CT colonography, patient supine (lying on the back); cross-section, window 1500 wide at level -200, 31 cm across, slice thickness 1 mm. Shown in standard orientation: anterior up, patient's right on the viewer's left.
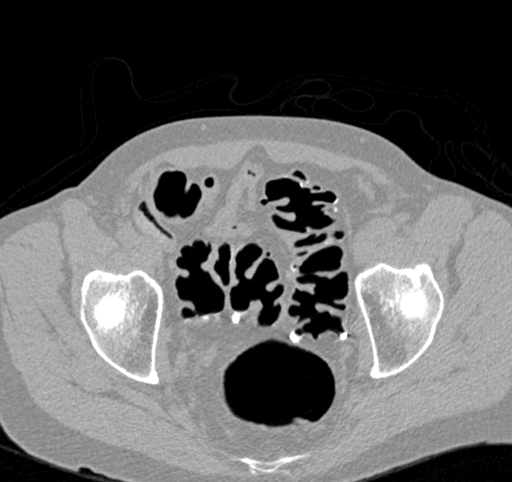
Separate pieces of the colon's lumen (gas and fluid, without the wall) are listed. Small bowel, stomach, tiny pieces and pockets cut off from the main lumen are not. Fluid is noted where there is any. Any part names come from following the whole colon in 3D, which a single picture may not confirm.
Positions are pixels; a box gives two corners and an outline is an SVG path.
Level: about 13 cm below the top of the iliac crests. 8 separate pieces of colon lumen.
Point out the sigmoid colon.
On the patient's right, outline M200 241L206 247L209 245L210 249L199 267L209 275L223 294V304L220 310L200 314L192 300L179 296L176 285L179 277L185 279L190 275L188 269L177 264L178 258L183 256L181 250L187 246L192 247L195 242Z, 1.8 cm wide; near the midline, x1=215 y1=245 x2=229 y2=284, 0.8 cm wide; near the midline, outline M250 244L257 246L261 252L244 270L243 276L250 280L259 265L267 259L272 261L277 277L267 282L264 289L272 292L278 285L282 286L281 293L272 301L273 307L279 305V311L270 324L259 322L263 309V303L259 298L250 299L244 309H235L231 303V290L240 282L235 271L236 257Z, 1.2 cm wide; near the midline, outline M281 179H289L297 183L301 189H308L311 194L332 193L335 197L332 201L314 199L310 203L312 206L322 205L319 210L331 222L319 228L306 225L304 231L278 226L273 216L287 222L296 220L297 216L294 211L277 208L286 206L290 198L285 195L265 203L261 201L268 200L267 183Z, 1.3 cm wide; on the patient's left, outline M330 247H338L341 251L339 266L311 273L329 280L342 272L346 274L345 295L332 300L334 304L343 305L344 308L319 301H316L313 307L318 313L327 312L331 317L338 318L342 330L327 328L314 337L311 332L303 330L311 318L308 316L300 319L299 314L292 315L289 309L301 304L293 298L296 290L315 294V282H301L297 279L305 275L300 267L311 255Z, 1.4 cm wide; on the patient's left, x1=296 y1=234 x2=325 y2=245, 0.5 cm wide.
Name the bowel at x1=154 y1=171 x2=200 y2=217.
Cecum, 1.8 cm wide.
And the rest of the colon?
Rectum near the sigmoid colon, near the midline, x1=225 y1=341 x2=334 y2=425, 4.9 cm wide.
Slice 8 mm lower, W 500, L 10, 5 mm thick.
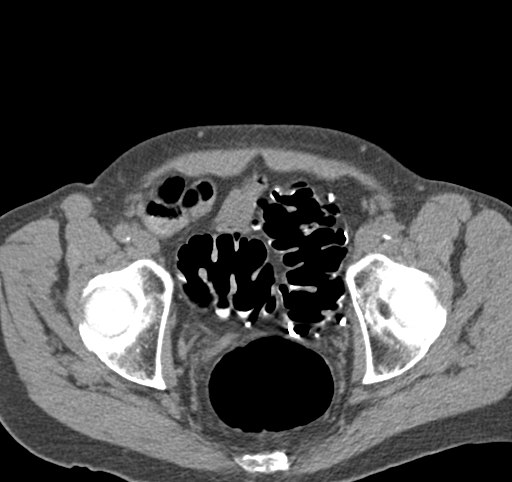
The open lumen of the colon shows in 4 places.
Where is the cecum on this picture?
On the patient's right, x1=163 y1=179 x2=181 y2=200, 0.9 cm wide.
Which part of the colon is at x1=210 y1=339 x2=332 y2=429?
Rectum near the sigmoid colon, 5.3 cm wide.
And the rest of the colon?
Sigmoid colon, near the midline, outline M206 235L211 239L208 258L213 264L219 260L217 240L221 236H230L234 253L240 249L242 239L248 244L252 240L262 244L265 255L248 273V278L255 282L267 266L271 276L268 295L254 318L255 304L246 309L235 305L239 284L233 270L228 274V290L221 293L209 276L208 267L200 265L195 273L205 292L197 297L188 291L189 281L179 267V252L192 238Z, 1.5 cm wide, gas-filled; some tagged residue lies along the wall.
Sigmoid colon, on the patient's left, outline M304 190L311 193L303 197L315 201L320 213L301 221L295 231L307 238L330 230L332 239L318 249L343 251L336 268L323 271L327 281L341 284L340 292L333 307L319 309L316 320L290 317L299 308L287 306L280 289L284 286L288 295H315L319 289L289 281L287 274L306 262L288 264L284 258L300 246L278 248L274 242L279 238L265 229L267 207L287 214L299 209L273 193L291 197Z, 1.5 cm wide, gas, with bright residue at its wall.
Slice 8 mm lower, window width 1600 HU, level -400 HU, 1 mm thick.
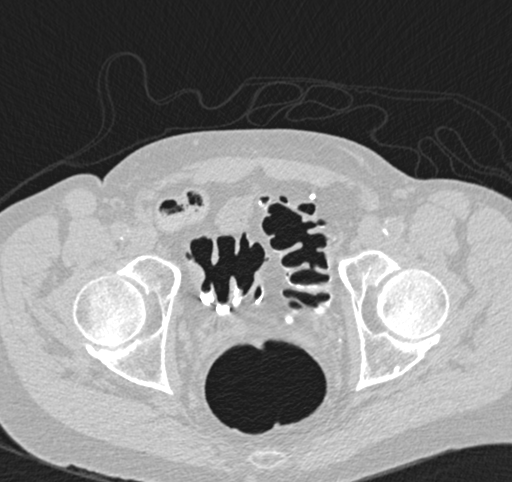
5 separate pieces of colon lumen.
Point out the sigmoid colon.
Near the midline, outline M243 234L249 248L255 243L261 247L263 260L253 272V279L245 293L231 274L226 300L219 301L212 281L208 285L209 289L202 288L206 273L195 260L191 243L200 238L210 240L212 244L209 260L214 266L220 257L218 238L231 237L234 240L233 253L237 256Z, 1.5 cm wide, gas, with bright residue at its wall; near the midline, outline M274 204H279L300 216L302 223L315 224L305 231L309 235L320 234L324 237L325 244L317 246L315 251L323 254L326 267L315 263L311 268L306 260L296 265L283 264V258L301 249L303 243L298 240L290 246L279 249L271 245L275 234L273 232L268 234L263 227V222L272 214L269 208Z, 1.8 cm wide; on the patient's left, x1=284 y1=290 x2=328 y2=305, 0.6 cm wide; on the patient's left, x1=291 y1=270 x2=328 y2=282, 0.8 cm wide, gas, with bright residue at its wall.
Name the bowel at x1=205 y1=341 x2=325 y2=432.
Rectum near the sigmoid colon, 4.9 cm wide.